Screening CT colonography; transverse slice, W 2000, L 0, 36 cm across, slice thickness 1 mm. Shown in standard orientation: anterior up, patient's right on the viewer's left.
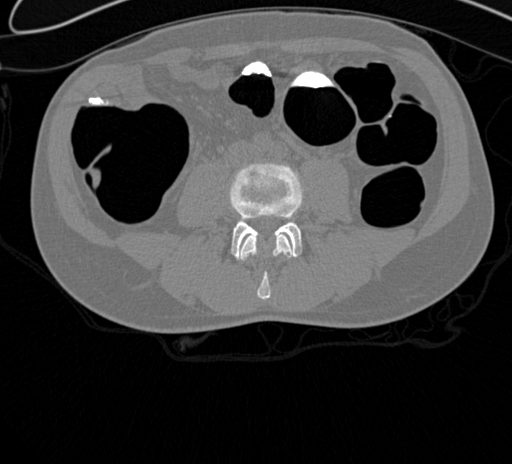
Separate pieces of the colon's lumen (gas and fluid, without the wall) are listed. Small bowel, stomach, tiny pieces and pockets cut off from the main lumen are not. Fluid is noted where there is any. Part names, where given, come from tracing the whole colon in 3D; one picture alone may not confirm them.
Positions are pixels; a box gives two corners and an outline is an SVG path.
The fluid lies against the anterior wall of the bowel, so the patient is prone (face down).
The slice lies about 2 cm above the iliac crests. 6 separate pieces of colon lumen.
1. Ascending colon near the cecum, on the patient's right: x1=72 y1=97 x2=188 y2=222; 5.3 cm wide; under 5% fluid, tagged (640 HU), up to 8 mm deep, fluid at x1=82 y1=97 x2=118 y2=107.
2. Transverse colon, near the midline: x1=229 y1=65 x2=273 y2=116; 2.5 cm wide; 10% of it is fluid, tagged bright, near 1650 HU, fluid at x1=247 y1=65 x2=271 y2=77.
3. Sigmoid colon, on the patient's left: x1=284 y1=70 x2=355 y2=145; 4.2 cm wide; about 15% fluid, tagged (1920 HU), up to 13 mm deep, fluid at x1=292 y1=70 x2=332 y2=88.
4. Transverse colon, on the patient's left: x1=334 y1=63 x2=394 y2=122; 2.9 cm wide.
5. Sigmoid colon, on the patient's left: x1=357 y1=104 x2=436 y2=165; 3.4 cm wide.
6. Descending colon, on the patient's left: x1=361 y1=167 x2=424 y2=226; 3.7 cm wide.
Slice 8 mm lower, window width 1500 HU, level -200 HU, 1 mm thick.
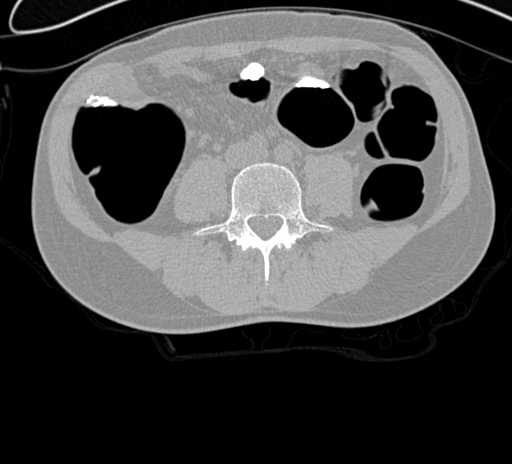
Colon lumen: 7 pieces.
1. Ascending colon near the cecum, on the patient's right: x1=72 y1=96 x2=184 y2=222; 5.7 cm wide; a little fluid, tagged bright, near 840 HU, up to 9 mm deep, fluid at x1=79 y1=96 x2=123 y2=108.
2. Transverse colon, near the midline: outline M252 64H258L261 66V77L269 83L266 96L256 101H252L246 96L236 95L230 89V85L232 83H238L242 80V71Z; 1.8 cm wide; 30% of it is fluid, contrast-tagged, about 2360 HU, up to 12 mm deep, fluid at x1=241 y1=64 x2=262 y2=80.
3. Sigmoid colon, on the patient's left: x1=278 y1=77 x2=353 y2=146; 4.0 cm wide; fluid fills about 5%, contrast-tagged, about 1670 HU, up to 8 mm deep, fluid at x1=295 y1=77 x2=329 y2=88.
4. Transverse colon, on the patient's left: outline M364 62L374 63L380 68L379 79L385 88L383 99L372 107L371 119L366 121L358 118L354 104L341 88L344 71L355 70Z; 2.6 cm wide.
5. Descending colon, on the patient's left: x1=361 y1=164 x2=422 y2=220; 3.4 cm wide.
6. Sigmoid colon, on the patient's left: x1=365 y1=133 x2=382 y2=157; 0.9 cm wide.
7. Sigmoid colon, on the patient's left: x1=378 y1=86 x2=436 y2=160; 3.3 cm wide.
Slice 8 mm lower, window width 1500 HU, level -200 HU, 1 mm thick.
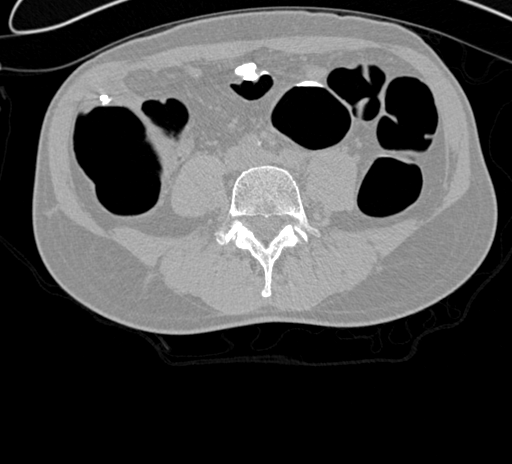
The open lumen of the colon shows in 7 places.
1. Upper cecum or lowest ascending colon, on the patient's right: x1=74 y1=95 x2=160 y2=214; 5.0 cm wide; a little fluid, tagged (380 HU), up to 10 mm deep, fluid at x1=92 y1=95 x2=122 y2=108.
2. Cecum, on the patient's right: outline M168 99H174L180 102L187 112L186 122L174 135L175 132L173 130H170L169 132L162 126L158 125L142 109V105L146 101H158L164 105Z; 2.0 cm wide.
3. Transverse colon, near the midline: outline M246 62L254 63L255 70L258 73L265 71L272 81L270 87L257 98L248 99L239 94L231 86V84L239 86L243 82L241 77V65Z; 1.8 cm wide; 35% of it is fluid, tagged (1900 HU), up to 15 mm deep, fluid at x1=241 y1=62 x2=266 y2=82.
4. Sigmoid colon, on the patient's left: x1=272 y1=81 x2=350 y2=149; 4.2 cm wide; 5% of it is fluid, contrast-tagged, about 950 HU, up to 5 mm deep, fluid at x1=296 y1=81 x2=322 y2=87.
5. Transverse colon, on the patient's left: outline M359 66L362 77L369 84L371 83L370 66H375L384 75V80L376 94L379 102L378 111L371 119L363 118L365 107L370 100L368 96L360 98L352 105L332 89L327 81L329 74L335 69L353 70Z; 2.1 cm wide.
6. Descending colon near the sigmoid colon, on the patient's left: x1=357 y1=158 x2=421 y2=216; 3.7 cm wide.
7. Sigmoid colon, on the patient's left: x1=377 y1=77 x2=437 y2=150; 3.0 cm wide.